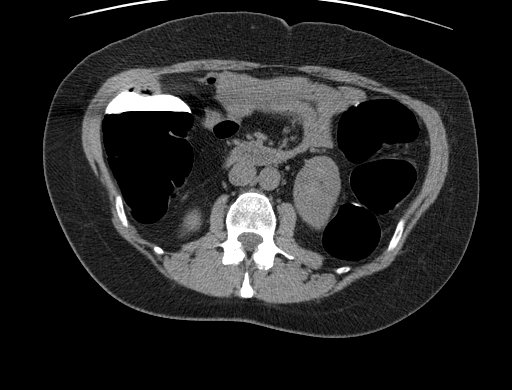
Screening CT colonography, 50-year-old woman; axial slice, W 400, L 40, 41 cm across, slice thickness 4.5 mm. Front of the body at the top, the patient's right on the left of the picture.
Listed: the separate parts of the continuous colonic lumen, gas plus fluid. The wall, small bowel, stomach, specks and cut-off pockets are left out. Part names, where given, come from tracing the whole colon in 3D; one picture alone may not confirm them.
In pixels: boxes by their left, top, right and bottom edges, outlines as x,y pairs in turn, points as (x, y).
Patient prone (lying on the front): fluid settles along the front wall.
The slice lies about 8 cm above the iliac crests. 4 separate pieces of colon lumen.
1. Stretch from the ascending colon to the cecum, on the patient's right: (l=103, t=93, r=191, b=222); 4.9 cm wide; about 15% fluid, contrast-tagged, about 770 HU, up to 19 mm deep, fluid at (l=107, t=93, r=189, b=116).
2. Descending colon, on the patient's left: (l=323, t=205, r=379, b=258); 3.8 cm wide; no fluid.
3. Transverse colon, on the patient's left: (l=338, t=101, r=416, b=161); 3.5 cm wide; filled with gas.
4. Transverse colon, on the patient's left: (l=351, t=161, r=414, b=209); 3.5 cm wide; filled with gas.
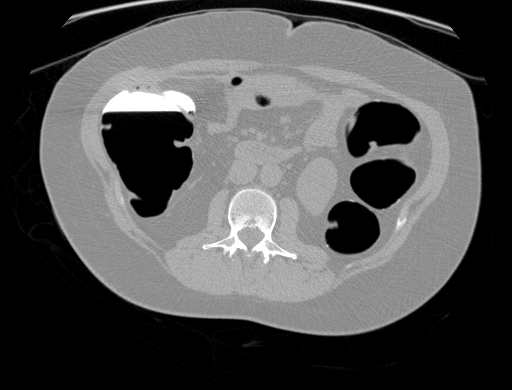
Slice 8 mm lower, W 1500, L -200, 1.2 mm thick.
The open lumen of the colon shows in 4 places.
1. Cecum near the ascending colon, on the patient's right: (l=102, t=91, r=193, b=216); 5.2 cm wide; fluid fills about 20%, contrast-tagged, about 780 HU, up to 19 mm deep, fluid at (l=103, t=91, r=193, b=114).
2. Descending colon, on the patient's left: (l=326, t=202, r=378, b=253); 3.2 cm wide; gas only.
3. Transverse colon, on the patient's left: outline (372,102,401,106,412,114,419,128,405,143,380,145,372,139,367,142,366,151,355,156,349,150,347,138,357,121,359,108); 3.2 cm wide; filled with gas.
4. Transverse colon, on the patient's left: (l=351, t=160, r=414, b=208); 3.6 cm wide; no fluid.
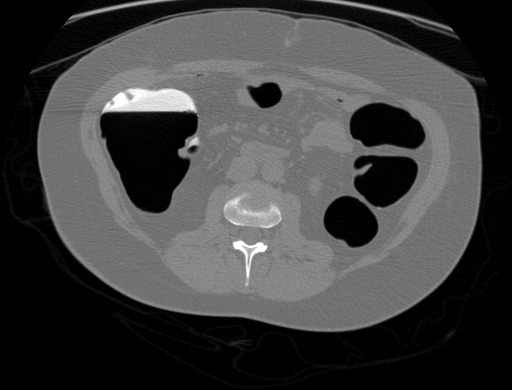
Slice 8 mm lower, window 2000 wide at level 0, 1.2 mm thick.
4 separate pieces of colon lumen.
1. Cecum near the ascending colon, on the patient's right: (l=101, t=88, r=196, b=212); 6.2 cm wide; fluid fills about 25%, tagged bright, near 800 HU, up to 21 mm deep, fluid at (l=102, t=88, r=195, b=114).
2. Descending colon, on the patient's left: (l=324, t=196, r=377, b=246); 3.3 cm wide; no fluid.
3. Transverse colon, on the patient's left: (l=350, t=104, r=424, b=147); 3.2 cm wide; gas-filled, no fluid.
4. Transverse colon, on the patient's left: (l=354, t=156, r=416, b=206); 3.4 cm wide; gas-filled, no fluid.